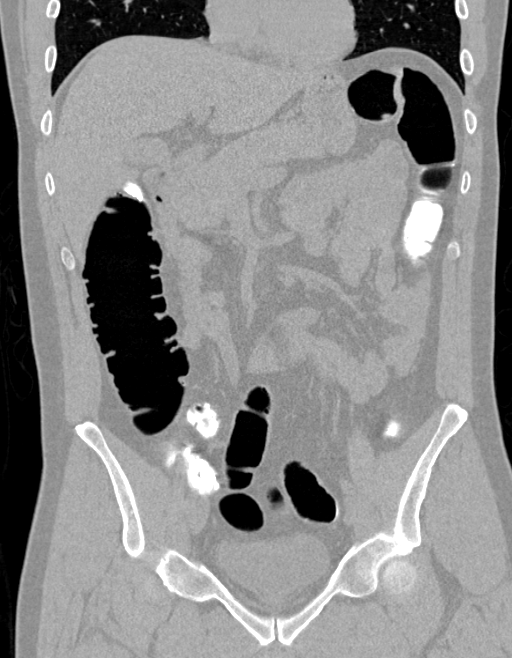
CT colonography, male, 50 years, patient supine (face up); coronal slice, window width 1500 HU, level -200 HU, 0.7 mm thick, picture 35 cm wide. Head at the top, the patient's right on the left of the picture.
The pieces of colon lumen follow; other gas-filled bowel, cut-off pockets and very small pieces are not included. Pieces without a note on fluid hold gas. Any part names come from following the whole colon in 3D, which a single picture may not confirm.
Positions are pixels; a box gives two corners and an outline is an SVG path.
Colon lumen: 12 pieces.
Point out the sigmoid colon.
Near the midline, x1=220 y1=494 x2=262 y2=530, 2.2 cm wide; near the midline, x1=226 y1=411 x2=266 y2=466, 2.3 cm wide; near the midline, x1=228 y1=470 x2=251 y2=488, 1.1 cm wide; near the midline, x1=247 y1=387 x2=268 y2=412, 1.3 cm wide; on the patient's left, outline M292 463H296L311 473L317 484L332 498L334 516L330 521H318L303 516L298 511L285 484V470Z, 2.3 cm wide, gas-filled; some tagged residue lies along the wall.
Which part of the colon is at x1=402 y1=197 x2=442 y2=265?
Descending colon, 2.3 cm wide, fluid-filled, almost no gas, tagged (920 HU).
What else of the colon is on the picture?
Ascending colon, on the patient's right, outline M128 184L143 193L138 203L149 216L146 235L161 254L158 265H148L158 271L149 278H159L161 292L149 297H162L165 307L152 315L173 320L175 332L162 345L175 341L168 351L181 348L187 362L186 374L176 378L180 403L167 425L153 433L134 421L153 408L132 410L119 393L107 361L116 350L101 351L93 331L99 325L91 318L95 303L87 302L90 281L83 277L97 217L118 211L107 201L125 197Z, 4.4 cm wide, a little fluid, tagged (970 HU), fluid at x1=121 y1=185 x2=143 y2=200.
Cecum, on the patient's right, outline M184 449H189L192 456L205 460L215 472L220 487L214 493L202 496L197 494L189 486L185 472L186 464L183 455Z, 2.0 cm wide, fluid-filled, almost no gas, tagged bright, near 1000 HU.
Left colic (splenic) flexure, on the patient's left, x1=348 y1=71 x2=395 y2=118, 2.9 cm wide.
Sigmoid-descending junction, on the patient's left, x1=385 y1=422 x2=398 y2=435, 0.8 cm wide, filled with fluid, tagged (710 HU).
Descending colon near the left colic (splenic) flexure, on the patient's left, x1=398 y1=68 x2=454 y2=163, 3.4 cm wide.
Descending colon, on the patient's left, x1=421 y1=164 x2=452 y2=194, 1.6 cm wide, part gas, part fluid.